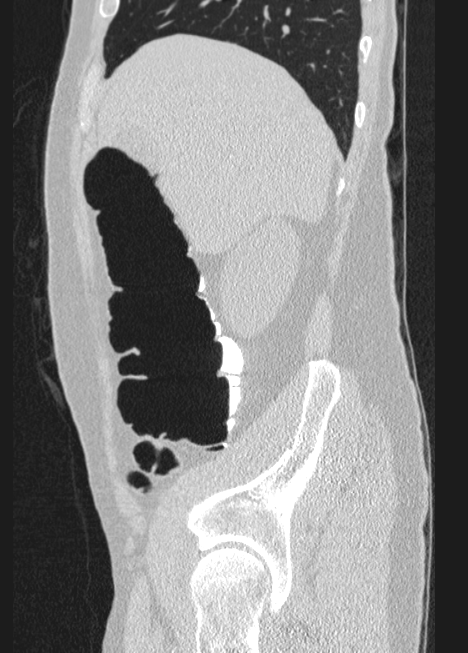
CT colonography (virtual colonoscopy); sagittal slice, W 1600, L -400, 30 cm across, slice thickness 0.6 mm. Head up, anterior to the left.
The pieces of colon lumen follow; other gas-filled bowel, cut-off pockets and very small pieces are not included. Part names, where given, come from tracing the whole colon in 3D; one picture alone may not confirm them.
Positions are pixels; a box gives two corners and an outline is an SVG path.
The fluid lies against the back wall of the bowel, so the patient is supine.
The plane lies 9 cm right of the midline. One piece of colon lumen.
| Part | Place | Width | Content |
| --- | --- | --- | --- |
| stretch from the ascending colon to the cecum | outline M103 149L122 152L153 177L203 282L196 296L208 302L221 334L238 347L240 369L215 372L217 378L239 380L233 424L225 427L223 440L201 445L186 436L172 440L166 431L157 437L138 434L122 416L121 382L148 376L121 374V358L141 351L136 346L117 351L110 341L109 301L124 288L109 275L97 220L101 210L88 203L84 188L86 167Z | 5.4 cm | fluid fills about 5%, contrast-tagged, about 1430 HU, fluid at x1=196 y1=278 x2=203 y2=295, outline M206 305H209L214 313L215 320L220 327L221 334L224 337L231 338L238 347L242 357V366L239 370L220 369L221 346L215 340V327L210 320L209 310Z and x1=226 y1=376 x2=239 y2=430 |